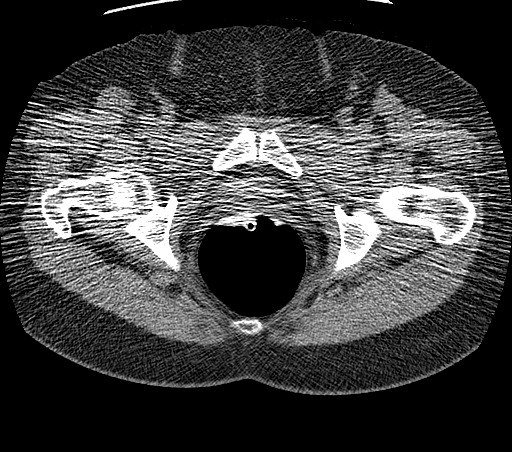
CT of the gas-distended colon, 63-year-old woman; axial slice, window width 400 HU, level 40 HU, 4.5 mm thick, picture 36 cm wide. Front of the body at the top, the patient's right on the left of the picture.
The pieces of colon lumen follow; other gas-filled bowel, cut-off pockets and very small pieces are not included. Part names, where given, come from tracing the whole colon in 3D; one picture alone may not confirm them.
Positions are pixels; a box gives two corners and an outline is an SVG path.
Patient prone (lying on the front): fluid settles along the anterior wall.
Height: about 15 cm below the iliac crests. One piece of colon lumen.
1. Rectum, across the midline: x1=199 y1=220 x2=304 y2=314; 5.7 cm wide; 5% of it is fluid, tagged bright, near 260 HU, up to 7 mm deep, fluid at x1=208 y1=220 x2=246 y2=229 and x1=271 y1=221 x2=293 y2=229.
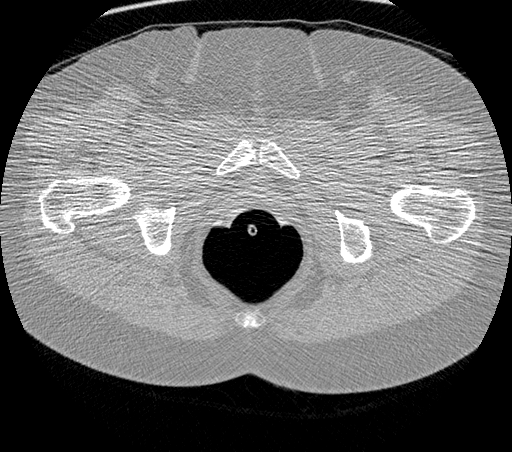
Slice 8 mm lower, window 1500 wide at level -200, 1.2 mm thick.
Colon lumen: one piece.
1. Rectum, across the midline: x1=203 y1=210 x2=302 y2=302; 5.4 cm wide; gas-filled; some tagged residue lies along the wall.
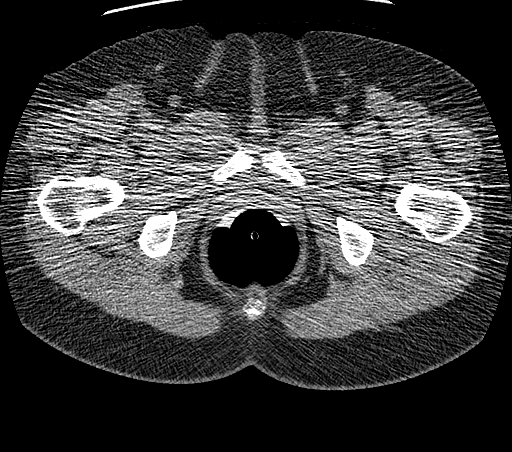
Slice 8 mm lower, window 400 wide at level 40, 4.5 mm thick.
One piece of colon lumen.
1. Rectum, near the midline: x1=211 y1=210 x2=296 y2=284; 4.2 cm wide; gas-filled; some tagged residue lies along the wall.